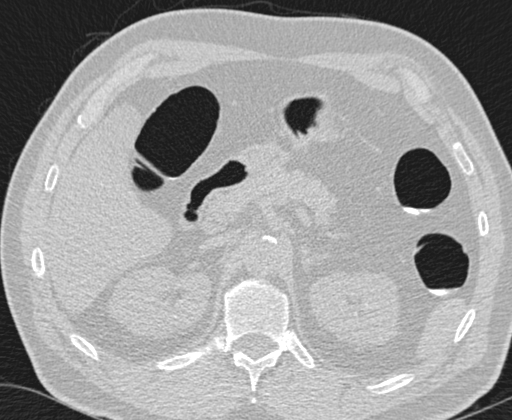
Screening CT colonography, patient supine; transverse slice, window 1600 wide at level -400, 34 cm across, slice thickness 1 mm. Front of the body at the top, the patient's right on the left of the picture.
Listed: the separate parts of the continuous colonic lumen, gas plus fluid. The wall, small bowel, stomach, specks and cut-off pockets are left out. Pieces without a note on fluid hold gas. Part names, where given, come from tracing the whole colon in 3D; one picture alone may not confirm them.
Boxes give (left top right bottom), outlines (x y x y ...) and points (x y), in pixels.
The slice lies about 13 cm above the top of the iliac crests. The open lumen of the colon shows in 4 places.
Ascending colon near the hepatic flexure, on the patient's right, at outline (143 165 154 175 160 178 162 182 158 186 146 189 139 186 134 180 133 172 135 168 146 171 147 170): 1.2 cm wide. Hepatic flexure, on the patient's right, at (135 87 218 176): 4.1 cm wide. Transverse colon, on the patient's left, at (394 149 450 213): 3.5 cm wide, fluid fills about 5%, contrast-tagged, about 650 HU, up to 6 mm deep, fluid at (404 205 429 213). Descending colon near the splenic flexure, on the patient's left, at (415 234 467 294): 3.2 cm wide, 5% of it is fluid, contrast-tagged, about 510 HU, up to 5 mm deep, fluid at (430 287 455 294).